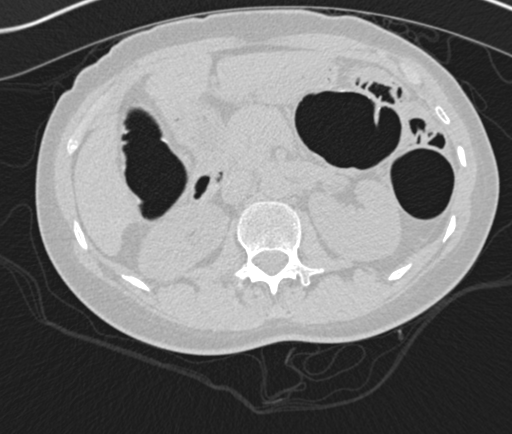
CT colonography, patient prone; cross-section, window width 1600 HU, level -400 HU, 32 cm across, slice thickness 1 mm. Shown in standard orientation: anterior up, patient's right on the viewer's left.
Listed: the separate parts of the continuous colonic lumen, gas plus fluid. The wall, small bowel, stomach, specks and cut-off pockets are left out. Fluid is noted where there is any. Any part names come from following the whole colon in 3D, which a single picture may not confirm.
Pixels: a box is [left, top, right, bottom], an outline [x, y, x, y, ...], a point [x, y].
Level: about 10 cm above the top of the iliac crests. Colon lumen: 3 pieces.
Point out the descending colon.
On the patient's left, [391, 149, 453, 218], 3.7 cm wide.
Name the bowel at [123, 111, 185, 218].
Right colic (hepatic) flexure, 3.4 cm wide.
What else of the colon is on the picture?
Transverse colon, on the patient's left, [296, 92, 400, 168], 4.2 cm wide.
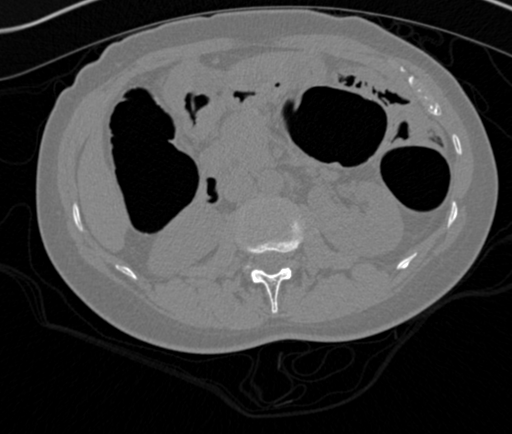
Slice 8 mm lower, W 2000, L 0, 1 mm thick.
Colon lumen: 3 pieces.
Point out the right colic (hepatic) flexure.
On the patient's right, [110, 88, 197, 232], 4.5 cm wide.
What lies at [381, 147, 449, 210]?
Descending colon, 3.7 cm wide.
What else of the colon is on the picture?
Transverse colon, on the patient's left, [284, 87, 386, 166], 4.5 cm wide.
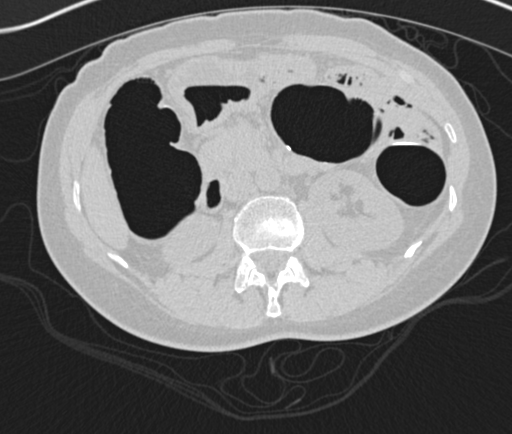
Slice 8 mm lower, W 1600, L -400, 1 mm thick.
The open lumen of the colon shows in 3 places.
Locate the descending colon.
On the patient's left, [376, 141, 444, 205], 3.5 cm wide, about 5% fluid, tagged (470 HU), up to 3 mm deep, fluid at [393, 141, 420, 145].
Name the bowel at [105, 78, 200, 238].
Transverse colon running into the right colic (hepatic) flexure, 5.0 cm wide.
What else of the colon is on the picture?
Transverse colon, on the patient's left, [271, 85, 372, 162], 4.4 cm wide.